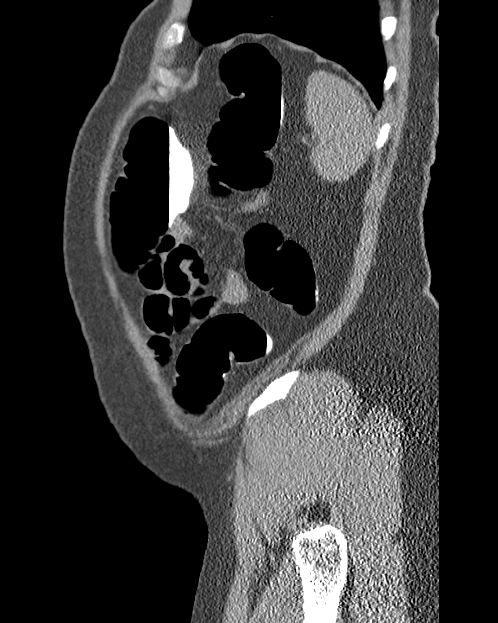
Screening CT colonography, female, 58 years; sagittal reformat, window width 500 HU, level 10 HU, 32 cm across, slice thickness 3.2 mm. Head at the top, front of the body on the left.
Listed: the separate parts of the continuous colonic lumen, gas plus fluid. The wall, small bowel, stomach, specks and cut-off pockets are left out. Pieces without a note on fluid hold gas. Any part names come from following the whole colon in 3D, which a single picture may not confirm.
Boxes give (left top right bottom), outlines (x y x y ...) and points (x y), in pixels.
Patient supine (lying on the back): fluid settles along the posterior wall.
The plane lies 11 cm left of the midline. The open lumen of the colon shows in 4 places.
1. Colonic loop: (112 120 191 267); 4.0 cm wide; fluid fills about 20%, tagged (1250 HU), up to 17 mm deep, fluid at (166 127 191 226).
2. Colonic loop: outline (228 315 240 315 254 323 265 338 264 351 259 356 239 360 234 350 228 348 228 368 220 375 221 383 215 395 208 401 198 401 200 407 196 409 187 406 176 393 178 379 182 377 177 369 180 355 203 324); 2.9 cm wide; gas, with bright residue at its wall.
3. Colonic loop: (209 44 283 188); 3.4 cm wide; under 5% fluid, contrast-tagged, about 300 HU, up to 3 mm deep, fluid at (279 107 283 122).
4. Colonic loop: outline (262 226 268 226 279 234 280 241 272 249 274 253 281 252 287 242 292 242 306 254 313 275 311 309 297 309 293 301 281 300 272 294 276 289 274 285 264 289 250 277 246 238); 2.7 cm wide.